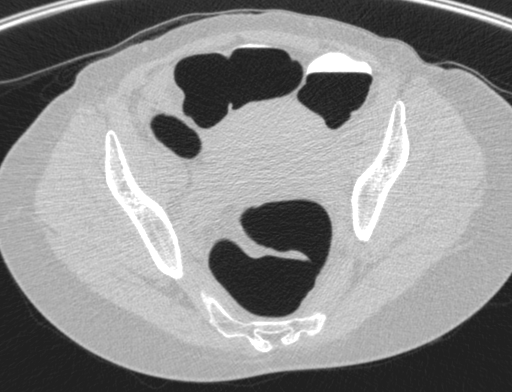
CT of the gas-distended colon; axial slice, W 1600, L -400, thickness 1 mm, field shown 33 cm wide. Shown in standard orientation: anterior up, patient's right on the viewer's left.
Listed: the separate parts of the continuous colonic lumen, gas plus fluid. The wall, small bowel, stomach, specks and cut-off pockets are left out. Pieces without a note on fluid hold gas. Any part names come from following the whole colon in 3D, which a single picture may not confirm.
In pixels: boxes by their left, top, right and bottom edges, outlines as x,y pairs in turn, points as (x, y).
The fluid lies against the front wall of the bowel, so the patient is prone.
Level: about 8 cm below the iliac crests. 4 separate pieces of colon lumen.
1. Sigmoid colon, on the patient's right: outline (159,115,176,119,196,135,199,148,194,155,190,157,180,155,156,135,152,124,154,119); 1.7 cm wide.
2. Transverse colon, near the midline: outline (248,43,285,52,291,62,300,66,299,82,284,94,249,100,236,108,229,101,220,119,206,127,199,125,184,111,186,94,175,77,178,63,208,54,218,54,227,60,240,45); 3.6 cm wide; a little fluid, contrast-tagged, about 340 HU, up to 4 mm deep, fluid at (l=239, t=43, r=267, b=49).
3. Stretch from the rectum to the sigmoid colon, near the midline: outline (288,201,315,203,323,209,330,226,327,253,312,286,295,309,282,315,255,313,217,279,210,266,210,255,219,242,226,241,252,259,269,256,310,262,298,249,279,250,258,243,242,224,249,209); 3.8 cm wide.
4. Sigmoid colon, on the patient's left: (l=298, t=53, r=371, b=127); 3.8 cm wide; about 25% fluid, contrast-tagged, about 790 HU, up to 15 mm deep, fluid at (l=307, t=53, r=371, b=76).